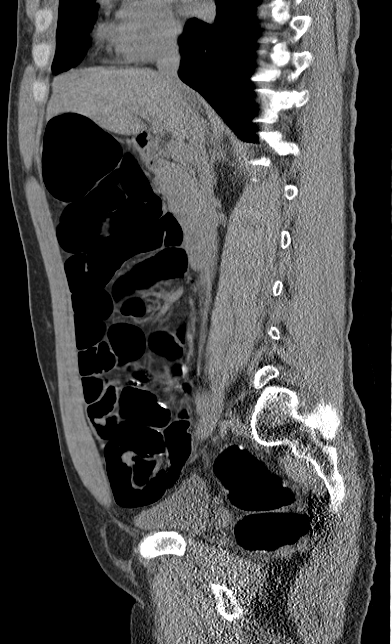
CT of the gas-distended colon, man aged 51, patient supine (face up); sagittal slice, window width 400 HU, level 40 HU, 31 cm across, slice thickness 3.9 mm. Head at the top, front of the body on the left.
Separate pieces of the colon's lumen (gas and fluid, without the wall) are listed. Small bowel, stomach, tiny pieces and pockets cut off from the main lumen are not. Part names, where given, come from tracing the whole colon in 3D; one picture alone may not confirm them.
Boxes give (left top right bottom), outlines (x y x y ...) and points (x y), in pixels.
The plane lies 3 cm right of the midline. Colon lumen: 6 pieces.
Hepatic flexure at (43 115 120 200): 5.0 cm wide, no fluid. Ascending colon near the hepatic flexure at (104 173 115 184): 0.5 cm wide, gas only. Cecum at (121 388 167 426): 2.1 cm wide, gas-filled, no fluid. Cecum at (122 423 161 454): 1.9 cm wide, gas-filled, no fluid. Rectosigmoid region at outline (233 447 251 458 272 477 289 496 288 502 268 509 246 509 237 505 230 496 232 490 216 470 218 460): 3.2 cm wide, filled with gas. Rectum near the sigmoid colon at (237 514 307 548): 2.6 cm wide, gas only.